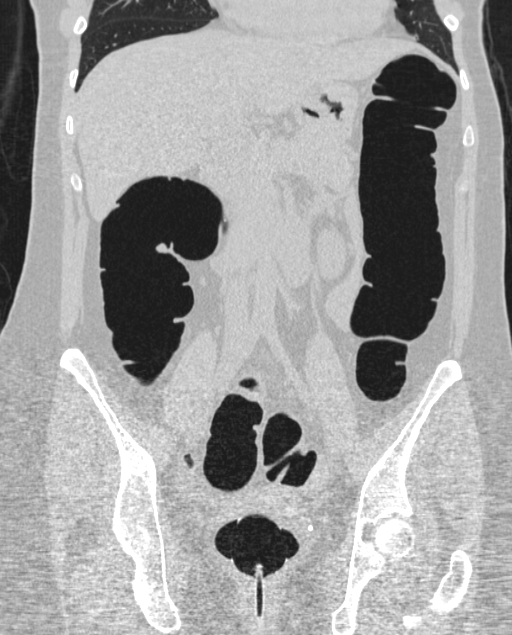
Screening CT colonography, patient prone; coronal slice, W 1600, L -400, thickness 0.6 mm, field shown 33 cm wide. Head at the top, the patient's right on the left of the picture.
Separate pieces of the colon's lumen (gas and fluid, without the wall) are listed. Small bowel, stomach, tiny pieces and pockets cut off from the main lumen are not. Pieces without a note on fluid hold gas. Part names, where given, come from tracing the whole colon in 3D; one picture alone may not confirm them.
Positions are pixels; a box gives two corners and an outline is an SVG path.
Colon lumen: 7 pieces.
1. Hepatic flexure running into the ascending colon, on the patient's right: x1=100 y1=176 x2=221 y2=381; 5.1 cm wide.
2. Rectosigmoid region, near the midline: x1=204 y1=395 x2=261 y2=490; 3.2 cm wide.
3. Rectum, near the midline: x1=216 y1=517 x2=297 y2=576; 2.9 cm wide.
4. Sigmoid colon, near the midline: x1=263 y1=414 x2=300 y2=464; 2.2 cm wide.
5. Sigmoid colon, on the patient's left: outline M309 451H313L315 454V460L302 484L291 485L281 482L290 468L289 461L282 467L273 480H270L267 477V473L288 456L294 454L305 456Z; 1.4 cm wide.
6. Splenic flexure running into the transverse colon, on the patient's left: x1=351 y1=55 x2=455 y2=339; 4.9 cm wide.
7. Junction of the sigmoid and descending colon, on the patient's left: x1=356 y1=340 x2=406 y2=400; 2.7 cm wide.